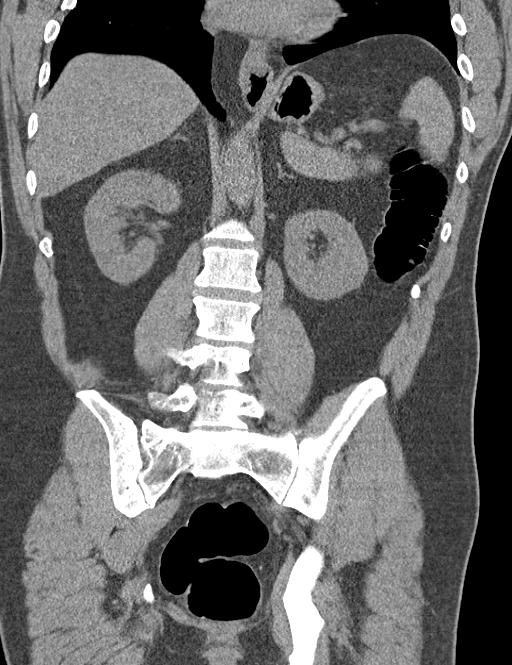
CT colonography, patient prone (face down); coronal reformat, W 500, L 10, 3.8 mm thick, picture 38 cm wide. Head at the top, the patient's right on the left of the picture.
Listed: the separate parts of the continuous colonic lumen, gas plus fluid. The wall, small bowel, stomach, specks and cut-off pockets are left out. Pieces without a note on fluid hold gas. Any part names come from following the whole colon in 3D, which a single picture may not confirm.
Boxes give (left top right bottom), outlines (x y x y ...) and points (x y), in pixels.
3 separate pieces of colon lumen.
Rectum near the sigmoid colon at (161 503 267 618): 4.3 cm wide. Descending colon, on the patient's left, at outline (417 166 431 169 434 176 441 177 445 191 439 194 444 201 442 208 432 205 440 214 429 214 437 220 435 226 431 226 430 238 421 238 426 246 415 244 424 250 421 259 416 261 408 254 405 262 409 267 397 278 386 279 378 272 375 245 388 228 386 217 392 204 406 199 391 197 392 192 405 189 392 186 391 182 398 174): 3.1 cm wide. Descending colon near the splenic flexure, on the patient's left, at (394 153 414 171): 0.9 cm wide.